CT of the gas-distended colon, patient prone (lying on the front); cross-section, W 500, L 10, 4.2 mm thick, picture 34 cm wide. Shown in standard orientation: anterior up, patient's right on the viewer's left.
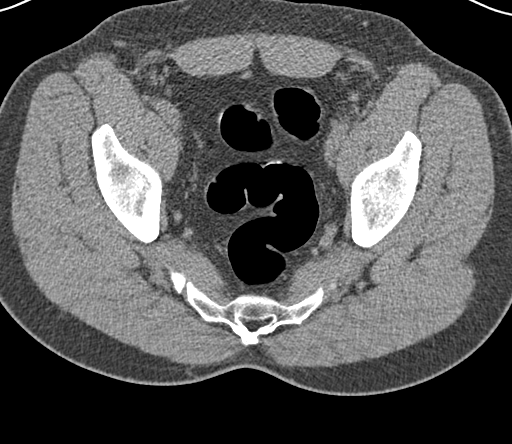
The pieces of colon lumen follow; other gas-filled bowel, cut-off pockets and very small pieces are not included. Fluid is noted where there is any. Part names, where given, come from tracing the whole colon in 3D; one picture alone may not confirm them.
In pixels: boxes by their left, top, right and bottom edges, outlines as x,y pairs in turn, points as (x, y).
The slice lies about 12 cm below the iliac crests. Colon lumen: 3 pieces.
Sigmoid colon near the rectum, near the midline, at outline (252,165,262,170,282,165,300,168,311,182,317,206,313,229,302,243,289,249,269,241,263,243,267,251,281,258,282,266,271,278,259,281,249,281,237,273,229,244,244,225,275,219,278,213,274,209,285,198,284,194,280,190,268,203,255,204,244,185,244,202,233,211,214,208,208,196,210,187,220,182,223,172): 2.6 cm wide. Sigmoid colon, near the midline, at (l=222, t=107, r=268, b=148): 2.3 cm wide. Sigmoid colon, on the patient's left, at (l=275, t=89, r=318, b=137): 2.3 cm wide.